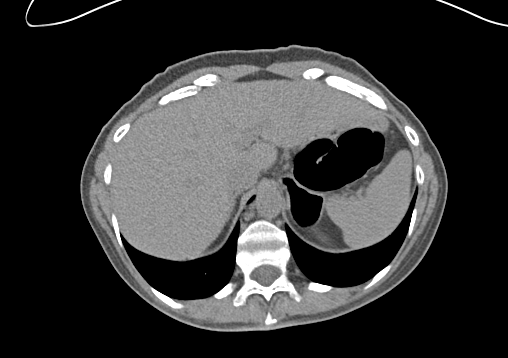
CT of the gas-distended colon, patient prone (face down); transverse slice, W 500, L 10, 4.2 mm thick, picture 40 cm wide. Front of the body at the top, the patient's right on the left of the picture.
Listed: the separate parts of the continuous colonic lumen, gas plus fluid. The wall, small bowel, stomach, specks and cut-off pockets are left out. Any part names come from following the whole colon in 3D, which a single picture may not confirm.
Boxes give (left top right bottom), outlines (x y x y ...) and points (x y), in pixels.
The slice lies about 16 cm above the top of the iliac crests. The open lumen of the colon shows in one place.
| Part | Side | Place | Width | Content |
| --- | --- | --- | --- | --- |
| splenic flexure | on the patient's left | outline (356 129 368 130 382 139 380 158 362 174 328 189 309 187 296 178 297 159 308 147 322 140 331 143 314 159 318 166 334 147 339 148 338 140 344 134) | 3.1 cm | no fluid |